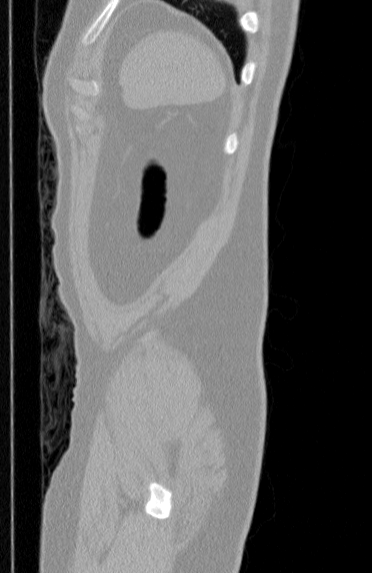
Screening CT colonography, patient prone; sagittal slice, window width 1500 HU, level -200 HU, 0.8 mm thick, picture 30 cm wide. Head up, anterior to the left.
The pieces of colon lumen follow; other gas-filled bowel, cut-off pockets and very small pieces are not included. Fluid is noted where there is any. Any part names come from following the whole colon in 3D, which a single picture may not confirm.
In pixels: boxes by their left, top, right and bottom edges, outlines as x,y pairs in turn, points as (x, y).
The plane lies 14 cm left of the midline. The open lumen of the colon shows in one place.
1. Transverse colon: (l=139, t=166, r=165, b=236); 1.9 cm wide.